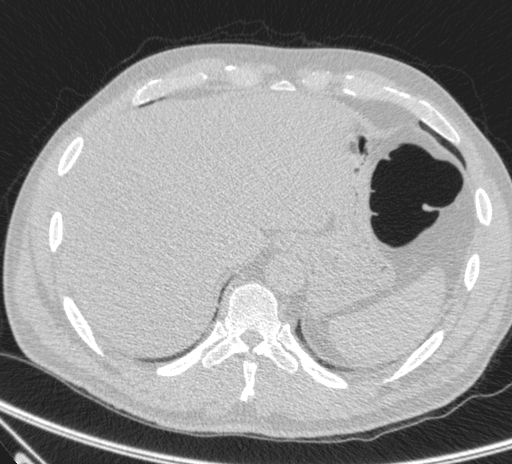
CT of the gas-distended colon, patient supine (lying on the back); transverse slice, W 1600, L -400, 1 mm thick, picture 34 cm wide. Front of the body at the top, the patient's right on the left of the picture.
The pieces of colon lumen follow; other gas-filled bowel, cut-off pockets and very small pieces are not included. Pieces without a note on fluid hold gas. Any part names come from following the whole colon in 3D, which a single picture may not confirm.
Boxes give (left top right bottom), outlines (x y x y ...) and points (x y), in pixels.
The slice lies about 21 cm above the iliac crests. Colon lumen: one piece.
1. Left colic (splenic) flexure, on the patient's left: (370 144 461 246); 3.7 cm wide.